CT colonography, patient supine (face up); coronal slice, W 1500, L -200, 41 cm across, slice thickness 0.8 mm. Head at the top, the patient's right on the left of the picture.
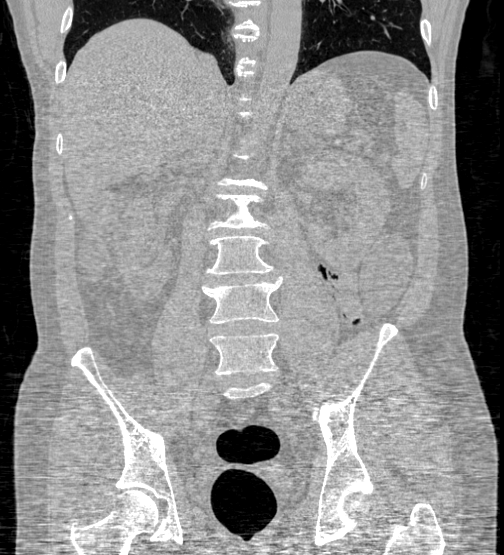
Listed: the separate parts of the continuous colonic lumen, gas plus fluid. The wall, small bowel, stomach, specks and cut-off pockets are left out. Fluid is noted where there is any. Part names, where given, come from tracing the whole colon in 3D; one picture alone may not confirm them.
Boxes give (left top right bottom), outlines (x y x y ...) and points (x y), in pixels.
Colon lumen: 4 pieces.
1. Loop of colon, on the patient's right: outline (104 200 113 200 119 205 114 214 107 219 111 223 106 225 108 233 114 238 113 258 102 280 92 283 82 279 75 249 79 246 81 232 85 229 84 215 92 213 93 206); 3.0 cm wide; filled with fluid, untagged (50 HU).
2. Rectum, near the midline: (211 469 276 533); 4.7 cm wide; gas-filled; some tagged residue lies along the wall.
3. Loop of colon, near the midline: (217 425 279 463); 2.9 cm wide.
4. Loop of colon, on the patient's left: (359 238 417 314); 3.9 cm wide; filled with fluid, untagged (50 HU).